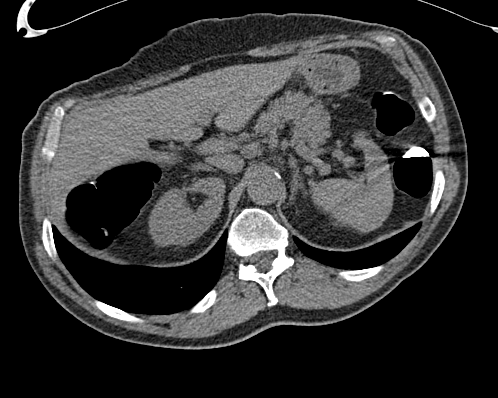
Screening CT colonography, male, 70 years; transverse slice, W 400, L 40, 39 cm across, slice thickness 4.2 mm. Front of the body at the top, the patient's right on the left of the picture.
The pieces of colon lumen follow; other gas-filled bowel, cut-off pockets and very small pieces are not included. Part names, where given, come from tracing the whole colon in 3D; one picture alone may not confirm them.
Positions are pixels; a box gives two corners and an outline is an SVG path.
The fluid lies against the anterior wall of the bowel, so the patient is prone.
Level: about 12 cm above the iliac crests. Colon lumen: 3 pieces.
Hepatic flexure, on the patient's right, at outline M145 164L156 168L158 176L154 179L145 175L152 186L134 217L116 230L100 225L97 228L102 233L88 239L69 218L68 200L72 192L88 185L97 191L98 179L107 173Z: 3.6 cm wide, gas-filled, no fluid. Transverse colon, on the patient's left, at x1=377 y1=95 x2=413 y2=134: 2.1 cm wide, gas only. Descending colon, on the patient's left, at x1=394 y1=147 x2=430 y2=196: 2.8 cm wide, fluid fills about 15%, contrast-tagged, about 2620 HU, up to 9 mm deep, fluid at x1=402 y1=147 x2=427 y2=158.
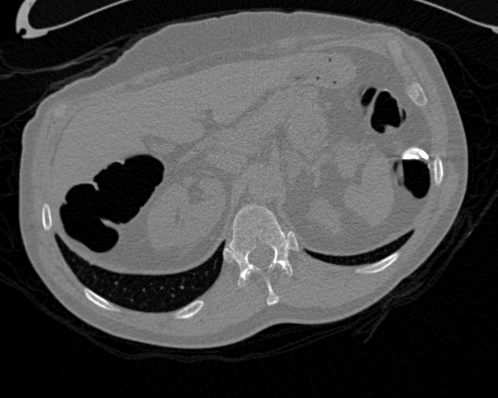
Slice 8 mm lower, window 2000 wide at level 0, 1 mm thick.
Colon lumen: 4 pieces.
Hepatic flexure, on the patient's right, at outline M140 155L161 163V180L127 221L117 223L99 218L116 232L115 243L106 250L95 251L69 235L60 213L67 204L68 192L81 184H89L98 191L94 178L102 170L113 163L123 165L127 159Z: 3.8 cm wide, no fluid. Transverse colon, on the patient's left, at x1=362 y1=88 x2=374 y2=104: 0.7 cm wide, filled with gas. Transverse colon, on the patient's left, at x1=371 y1=92 x2=400 y2=132: 1.8 cm wide, gas-filled, no fluid. Descending colon, on the patient's left, at x1=401 y1=147 x2=429 y2=197: 1.9 cm wide, fluid fills about 25%, tagged bright, near 1050 HU, up to 12 mm deep, fluid at x1=401 y1=147 x2=426 y2=162.
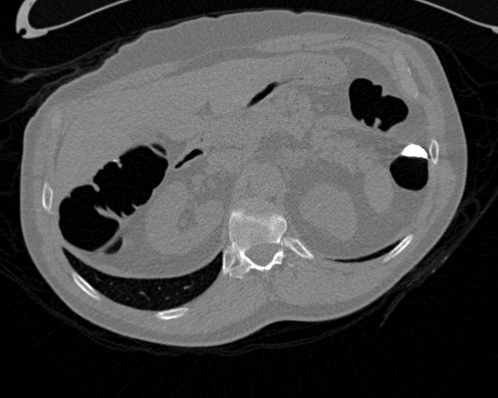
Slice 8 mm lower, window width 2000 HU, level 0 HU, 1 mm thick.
The open lumen of the colon shows in 3 places.
Hepatic flexure, on the patient's right, at outline M138 147L148 148L167 163L149 197L138 205L132 203L134 209L129 214L121 210L120 216L107 205L104 208L94 204L99 215L117 222L113 234L92 250L68 241L59 224L62 201L70 198L78 187L89 185L99 192L94 181L99 170L110 162L120 169V157Z: 3.2 cm wide, filled with gas. Transverse colon, on the patient's left, at outline M357 79H365L373 86H380L382 97L390 96L400 99L407 108L404 118L390 125L387 129L379 127L382 121L377 116L374 117L371 125L367 124L362 117L356 118L352 112L349 91L351 84Z: 2.5 cm wide, filled with gas. Descending colon, on the patient's left, at x1=390 y1=143 x2=428 y2=189: 2.6 cm wide, 25% of it is fluid, tagged bright, near 2490 HU, up to 14 mm deep, fluid at x1=401 y1=143 x2=428 y2=160.